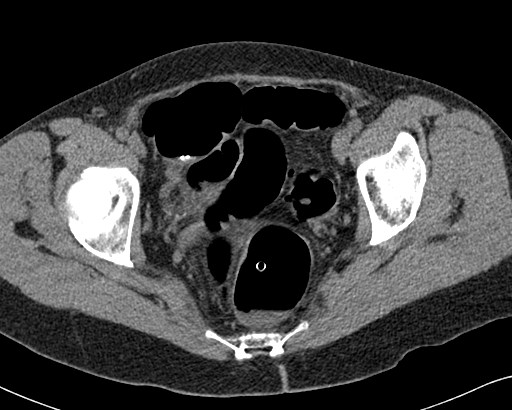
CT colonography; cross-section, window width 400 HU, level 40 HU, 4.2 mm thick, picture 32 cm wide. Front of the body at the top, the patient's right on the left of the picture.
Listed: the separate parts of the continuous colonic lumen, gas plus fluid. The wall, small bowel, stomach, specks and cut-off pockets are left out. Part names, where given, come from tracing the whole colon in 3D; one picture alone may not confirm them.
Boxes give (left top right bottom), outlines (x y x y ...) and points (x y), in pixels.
Position: supine (face up), as the fluid layers on the back side.
The slice lies about 12 cm below the iliac crests. Colon lumen: 5 pieces.
Cecum, on the patient's right, at (144 84 239 155): 3.5 cm wide, gas only. Sigmoid colon, near the midline, at (225 132 284 213): 2.8 cm wide, filled with gas. Rectum, near the midline, at (236 229 308 328): 3.8 cm wide, fluid fills about 15%, not tagged, about 20 HU, up to 14 mm deep, fluid at (248 306 290 328). Sigmoid colon, near the midline, at (244 88 340 127): 2.1 cm wide, gas only. Sigmoid colon, on the patient's left, at outline (303 179 308 179 314 185 321 180 328 181 331 185 331 191 334 197 333 202 322 210 303 213 298 206 302 209 308 209 313 202 313 198 308 192 300 192 296 194 293 193 300 181): 1.3 cm wide, filled with gas.
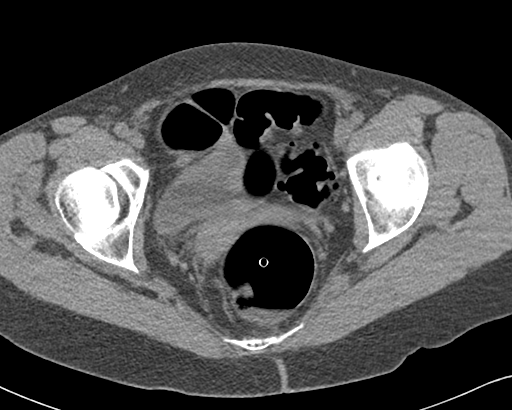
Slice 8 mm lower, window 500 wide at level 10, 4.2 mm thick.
The open lumen of the colon shows in 6 places.
Cecum, on the patient's right, at (164 104 220 147): 2.4 cm wide, gas-filled, no fluid. Cecum, on the patient's right, at outline (212 90 225 91 231 97 231 111 225 121 217 117 195 98 197 94): 1.5 cm wide, filled with gas. Rectum, near the midline, at outline (263 229 296 235 308 248 312 260 305 293 294 305 285 306 284 314 272 324 257 318 260 305 256 303 251 281 245 276 232 278 229 271 231 254 240 240 250 232): 4.1 cm wide, about 10% fluid, not tagged, about 10 HU, up to 12 mm deep, fluid at (257 306 286 324). Sigmoid colon, near the midline, at outline (258 91 289 94 310 101 314 107 311 119 302 121 301 114 297 112 290 127 286 127 279 125 274 115 266 109 262 115 268 124 252 144 242 143 235 133 235 124 246 119 238 114 238 105 244 96): 1.6 cm wide, filled with gas. Sigmoid colon, near the midline, at (247 157 271 189): 1.5 cm wide, gas only. Sigmoid colon, on the patient's left, at outline (306 153 310 153 314 158 322 159 325 164 324 172 333 175 332 178 328 175 323 178 318 177 314 180 315 191 321 194 324 190 322 196 314 204 295 199 293 191 289 192 286 188 279 185 282 184 285 186 291 178 297 178 304 173 305 167 302 164 290 166): 1.4 cm wide, gas only.
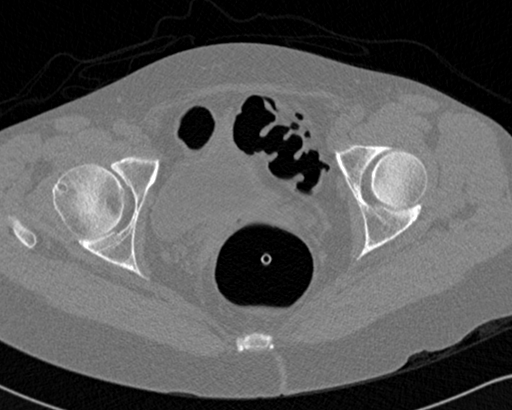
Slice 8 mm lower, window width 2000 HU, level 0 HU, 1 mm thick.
The open lumen of the colon shows in 3 places.
Cecum, on the patient's right, at (179 107 213 148): 2.0 cm wide, gas only. Rectum, near the midline, at (215 226 312 305): 4.8 cm wide, gas only. Sigmoid colon, near the midline, at outline (251 96 260 97 264 108 274 116 259 130 261 138 276 126 286 127 288 129 282 135 283 141 292 135 301 140 301 146 292 155 295 161 303 153 306 155 315 151 317 159 328 166 327 169 319 169 317 180 308 191 297 187 305 178 302 172 281 177 271 171 269 163 278 156 276 150 268 153 260 149 247 153 237 145 234 125 244 103): 1.7 cm wide, gas-filled, no fluid.